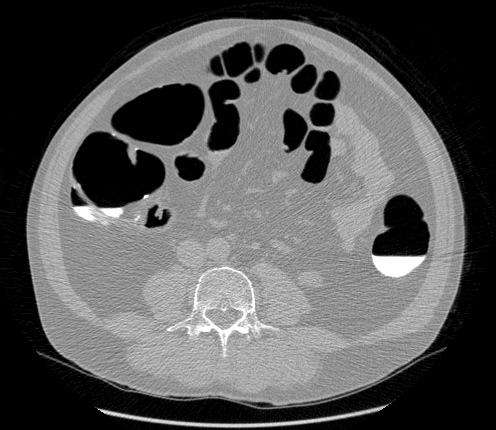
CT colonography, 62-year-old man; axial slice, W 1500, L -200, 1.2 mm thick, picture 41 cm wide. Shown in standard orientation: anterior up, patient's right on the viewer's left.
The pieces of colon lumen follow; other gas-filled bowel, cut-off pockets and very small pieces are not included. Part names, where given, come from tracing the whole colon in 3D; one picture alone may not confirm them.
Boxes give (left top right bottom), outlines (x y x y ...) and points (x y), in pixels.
Patient supine (face up): fluid settles along the posterior wall.
The slice lies about 3 cm above the iliac crests. Colon lumen: 6 pieces.
| Part | Side | Place | Width | Content |
| --- | --- | --- | --- | --- |
| cecum | on the patient's right | outline (98 132 126 144 127 157 134 166 138 150 157 158 164 176 159 186 125 203 117 216 89 220 76 212 72 188 85 206 97 204 77 180 73 165 84 140) | 4.5 cm | 10% of it is fluid, tagged (740 HU), up to 14 mm deep, fluid at (74 204 122 220) |
| sigmoid colon | on the patient's right | (112 84 203 144) | 4.6 cm | gas-filled, no fluid |
| transverse colon | near the midline | (211 57 222 74) | 0.8 cm | no fluid |
| transverse colon | near the midline | (222 43 252 76) | 2.1 cm | gas-filled, no fluid |
| transverse colon | on the patient's left | (255 45 262 60) | 0.6 cm | gas only |
| descending colon | on the patient's left | (373 195 428 276) | 3.8 cm | 25% of it is fluid, tagged (870 HU), up to 19 mm deep, fluid at (373 254 424 276) |